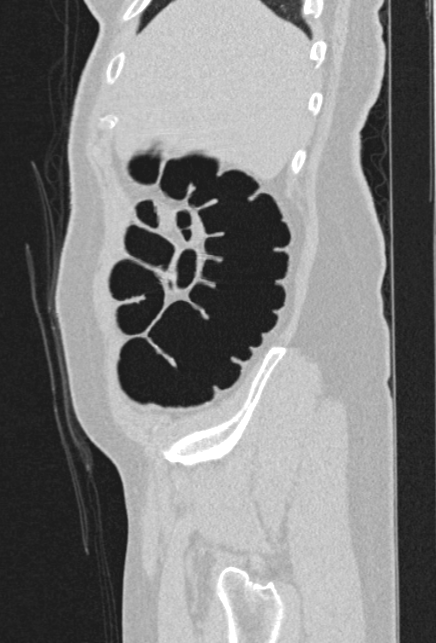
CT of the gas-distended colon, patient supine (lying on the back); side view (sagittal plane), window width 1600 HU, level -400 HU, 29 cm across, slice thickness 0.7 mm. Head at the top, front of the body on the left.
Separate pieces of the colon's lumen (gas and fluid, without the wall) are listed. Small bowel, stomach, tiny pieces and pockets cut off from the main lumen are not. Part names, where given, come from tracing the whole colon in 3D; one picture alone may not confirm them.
Positions are pixels; a box gives two corners and an outline is an SVG path.
The plane lies 10 cm right of the midline. 2 separate pieces of colon lumen.
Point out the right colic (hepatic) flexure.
x1=129 y1=155 x2=159 y2=183, 1.7 cm wide, no fluid.
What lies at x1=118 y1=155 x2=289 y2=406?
Ascending colon near the cecum, 4.2 cm wide, gas-filled, no fluid.